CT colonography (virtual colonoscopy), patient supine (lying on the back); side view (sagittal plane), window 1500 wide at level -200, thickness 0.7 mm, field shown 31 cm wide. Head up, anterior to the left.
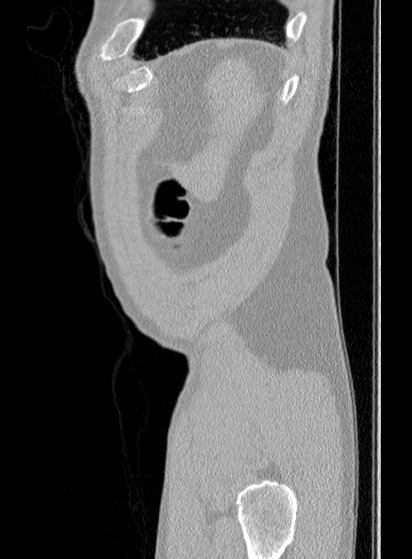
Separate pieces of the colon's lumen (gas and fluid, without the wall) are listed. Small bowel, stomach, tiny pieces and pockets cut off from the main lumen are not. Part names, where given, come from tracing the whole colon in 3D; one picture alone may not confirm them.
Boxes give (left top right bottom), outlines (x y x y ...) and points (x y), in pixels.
The plane lies 14 cm right of the midline. The open lumen of the colon shows in 2 places.
Ascending colon near the hepatic flexure at (155 180 188 218): 1.6 cm wide, filled with gas. Ascending colon near the hepatic flexure at (159 222 182 235): 1.0 cm wide, gas-filled, no fluid.